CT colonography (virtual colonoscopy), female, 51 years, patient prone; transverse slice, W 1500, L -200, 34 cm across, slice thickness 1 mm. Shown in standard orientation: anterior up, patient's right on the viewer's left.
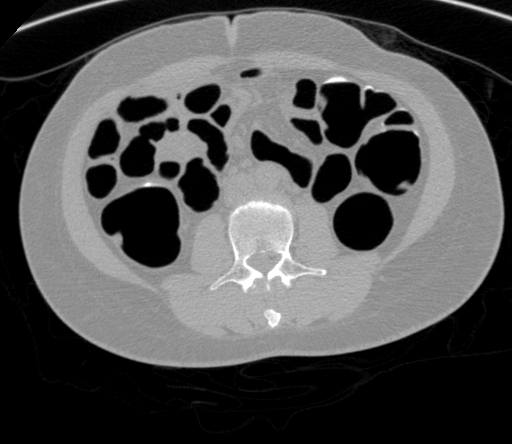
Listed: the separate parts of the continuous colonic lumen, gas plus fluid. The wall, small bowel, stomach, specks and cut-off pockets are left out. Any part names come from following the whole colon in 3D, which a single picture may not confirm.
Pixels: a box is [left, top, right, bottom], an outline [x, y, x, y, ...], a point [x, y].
Level: about 4 cm above the top of the iliac crests. The open lumen of the colon shows in 5 places.
Ascending colon, on the patient's right, at [102, 188, 179, 266]: 4.0 cm wide, gas-filled, no fluid. Transverse colon, on the patient's left, at outline [332, 77, 346, 78, 358, 87, 358, 104, 362, 110, 366, 105, 367, 91, 386, 94, 394, 102, 389, 110, 368, 119, 355, 142, 349, 146, 332, 142, 325, 133, 329, 125, 322, 114, 328, 99, 321, 90, 326, 80]: 2.4 cm wide, about 5% fluid, tagged (450 HU), up to 5 mm deep, fluid at [326, 77, 350, 84]. Descending colon, on the patient's left, at [334, 193, 391, 249]: 3.6 cm wide, no fluid. Transverse colon, on the patient's left, at [355, 131, 419, 194]: 3.5 cm wide, filled with gas. Transverse colon, on the patient's left, at [385, 112, 411, 123]: 0.8 cm wide, no fluid.
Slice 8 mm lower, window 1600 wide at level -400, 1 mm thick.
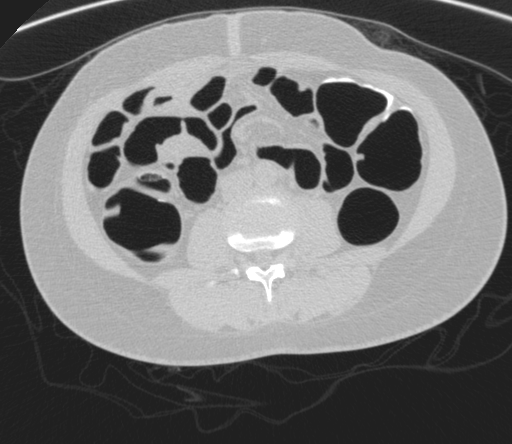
Colon lumen: 5 pieces.
Ascending colon, on the patient's right, at outline [123, 189, 171, 205, 177, 212, 179, 233, 176, 240, 159, 242, 141, 250, 155, 256, 155, 259, 142, 258, 137, 250, 113, 240, 105, 229, 105, 220, 117, 217, 121, 212, 119, 202, 109, 206, 106, 204]: 3.3 cm wide, no fluid. Cecum-ascending junction, on the patient's right, at [142, 180, 168, 190]: 0.6 cm wide, no fluid. Transverse colon, on the patient's left, at outline [329, 78, 352, 79, 354, 85, 375, 92, 385, 99, 382, 110, 364, 122, 353, 143, 348, 146, 337, 143, 328, 134, 317, 106, 318, 90]: 3.2 cm wide, 5% of it is fluid, contrast-tagged, about 360 HU, up to 5 mm deep, fluid at [324, 78, 353, 84]. Descending colon, on the patient's left, at [338, 188, 397, 244]: 3.5 cm wide, gas-filled, no fluid. Transverse colon, on the patient's left, at [357, 111, 420, 189]: 3.7 cm wide, gas-filled; some tagged residue lies along the wall.
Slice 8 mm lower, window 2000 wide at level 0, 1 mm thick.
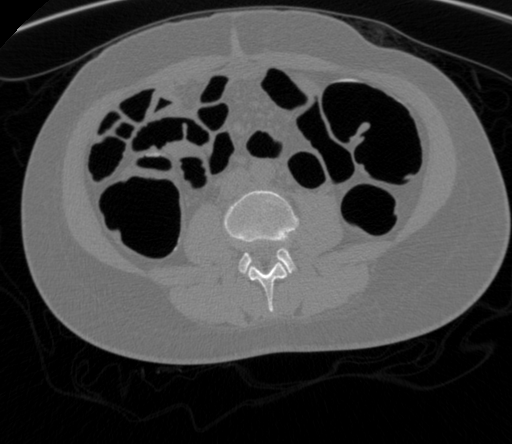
Colon lumen: 4 pieces.
Ascending colon near the cecum, on the patient's right, at [100, 177, 179, 257]: 4.3 cm wide, gas-filled, no fluid. Cecum-ascending junction, on the patient's right, at [138, 158, 169, 169]: 0.8 cm wide, gas-filled, no fluid. Transverse colon, on the patient's left, at outline [344, 78, 382, 92, 407, 111, 418, 138, 420, 164, 415, 172, 402, 177, 403, 182, 376, 178, 356, 160, 355, 150, 371, 127, 369, 121, 362, 121, 346, 141, 333, 132, 323, 108, 323, 96, 329, 86]: 3.8 cm wide, under 5% fluid, tagged (270 HU), up to 4 mm deep, fluid at [338, 78, 356, 83]. Descending colon, on the patient's left, at [342, 185, 395, 234]: 2.8 cm wide, gas only.